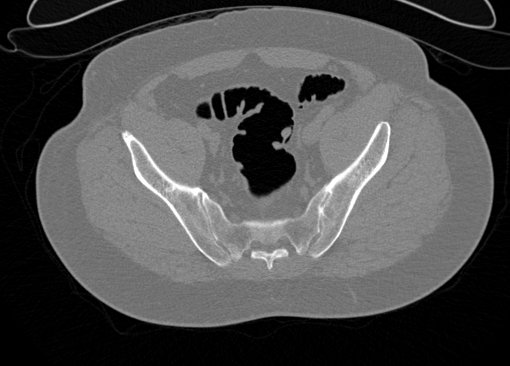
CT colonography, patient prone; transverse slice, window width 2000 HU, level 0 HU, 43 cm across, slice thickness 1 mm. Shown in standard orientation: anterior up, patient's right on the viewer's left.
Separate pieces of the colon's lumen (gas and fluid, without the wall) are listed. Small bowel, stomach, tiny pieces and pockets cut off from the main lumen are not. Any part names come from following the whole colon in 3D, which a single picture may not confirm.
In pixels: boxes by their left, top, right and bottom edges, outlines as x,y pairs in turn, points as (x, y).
Height: about 8 cm below the iliac crests. The open lumen of the colon shows in 4 places.
| Part | Side | Place | Width | Content |
| --- | --- | --- | --- | --- |
| sigmoid colon | on the patient's right | (l=197, t=104, r=210, b=117) | 1.0 cm | no fluid |
| sigmoid colon | on the patient's right | (l=212, t=94, r=223, b=119) | 0.8 cm | gas only |
| sigmoid colon near the rectum | near the midline | outline (250,87,269,92,271,97,286,103,292,113,292,124,280,130,281,141,273,140,271,145,276,151,283,149,292,156,294,172,278,187,261,194,252,192,249,180,241,172,244,165,234,158,233,140,236,135,247,133,238,126,258,114,264,102,258,102,243,113,246,103,243,98,235,106,235,113,228,116,225,101,225,91) | 3.5 cm | gas only |
| sigmoid colon | on the patient's left | (l=299, t=75, r=343, b=101) | 1.7 cm | gas only |
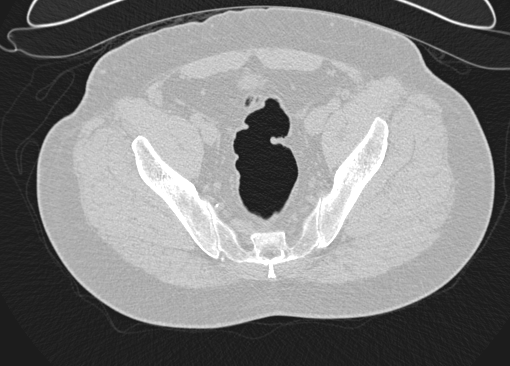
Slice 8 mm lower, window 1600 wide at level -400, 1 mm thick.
Colon lumen: one piece.
| Part | Side | Place | Width | Content |
| --- | --- | --- | --- | --- |
| rectosigmoid region | near the midline | (l=234, t=99, r=297, b=217) | 4.8 cm | filled with gas |
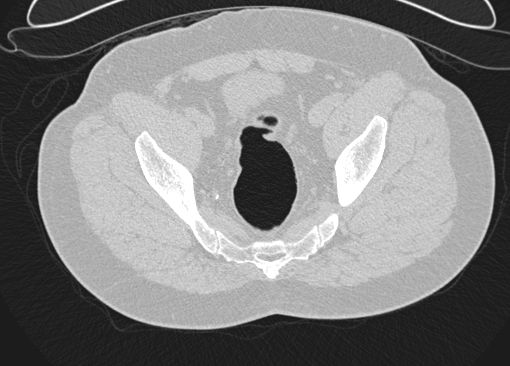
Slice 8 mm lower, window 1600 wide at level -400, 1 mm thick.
Colon lumen: one piece.
| Part | Side | Place | Width | Content |
| --- | --- | --- | --- | --- |
| rectum near the sigmoid colon | near the midline | (l=234, t=127, r=296, b=229) | 5.0 cm | gas-filled, no fluid |